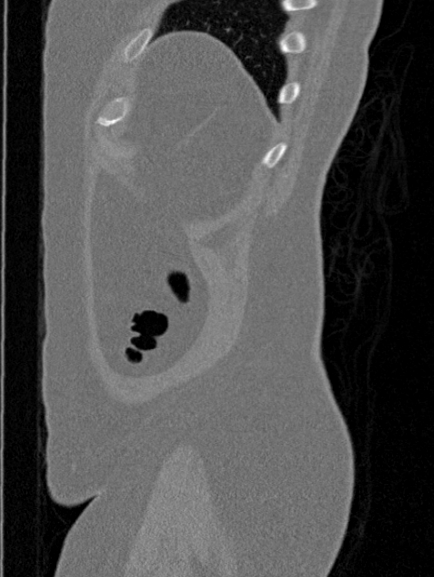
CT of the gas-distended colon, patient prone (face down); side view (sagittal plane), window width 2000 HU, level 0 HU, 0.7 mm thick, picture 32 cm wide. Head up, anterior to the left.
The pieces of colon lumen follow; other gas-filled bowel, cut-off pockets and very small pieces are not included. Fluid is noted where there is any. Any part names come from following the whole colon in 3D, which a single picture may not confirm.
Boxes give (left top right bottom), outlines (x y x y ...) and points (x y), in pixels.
The plane lies 16 cm left of the midline. Colon lumen: 3 pieces.
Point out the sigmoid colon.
(126 348 140 361), 0.6 cm wide; (131 311 166 349), 1.8 cm wide.
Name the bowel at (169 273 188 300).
Descending colon, 1.2 cm wide.